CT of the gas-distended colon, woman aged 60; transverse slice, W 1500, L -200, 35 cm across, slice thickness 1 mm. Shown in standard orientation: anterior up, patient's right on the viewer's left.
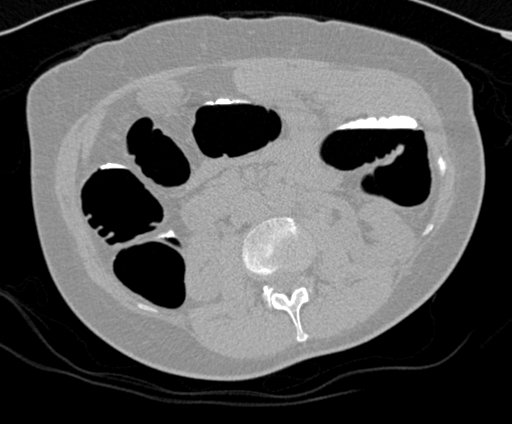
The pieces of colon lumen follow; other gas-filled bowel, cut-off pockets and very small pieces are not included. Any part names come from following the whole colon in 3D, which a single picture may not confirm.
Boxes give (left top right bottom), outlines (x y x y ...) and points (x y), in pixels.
Position: prone (lying on the front), as the fluid layers on the anterior side.
Height: about 7 cm above the iliac crests. 5 separate pieces of colon lumen.
1. Colon, on the patient's right: (82 163 162 243); 4.0 cm wide; a little fluid, tagged bright, near 800 HU, up to 5 mm deep, fluid at (100 163 125 169).
2. Colon, on the patient's right: (114 232 184 307); 3.8 cm wide; 5% of it is fluid, tagged (410 HU), up to 8 mm deep, fluid at (155 232 174 242).
3. Colon, on the patient's right: outline (142 118 148 118 151 121 151 130 158 129 183 154 189 168 188 177 184 182 176 185 156 182 143 172 135 160 136 155 130 153 128 133); 2.8 cm wide; filled with gas.
4. Colon, on the patient's right: (193 99 280 157); 3.8 cm wide; 5% of it is fluid, contrast-tagged, about 660 HU, up to 5 mm deep, fluid at (205 99 247 105).
5. Colon, on the patient's left: outline (392 116 412 118 422 131 426 146 429 191 424 200 412 205 368 192 362 185 378 167 390 165 404 152 403 143 399 142 382 157 375 155 373 160 351 169 340 169 326 162 321 154 324 141 338 127 360 119); 3.2 cm wide; 15% of it is fluid, contrast-tagged, about 920 HU, up to 10 mm deep, fluid at (338 116 419 130).